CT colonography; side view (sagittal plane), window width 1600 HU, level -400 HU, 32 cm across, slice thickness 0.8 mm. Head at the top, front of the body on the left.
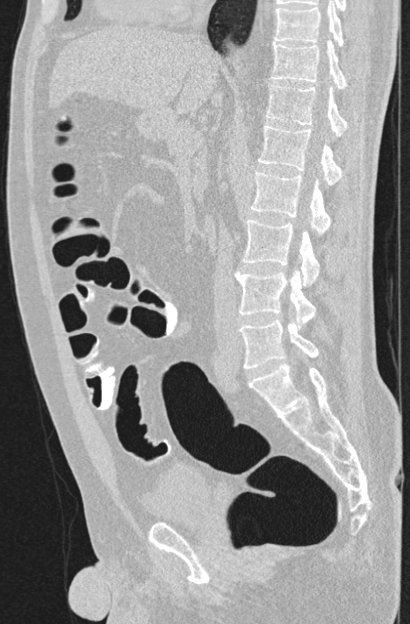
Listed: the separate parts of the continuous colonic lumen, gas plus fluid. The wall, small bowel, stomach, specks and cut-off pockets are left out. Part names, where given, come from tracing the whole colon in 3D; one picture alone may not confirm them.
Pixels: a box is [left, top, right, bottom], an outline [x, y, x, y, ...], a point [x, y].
Position: supine (lying on the back), as the fluid layers on the back side.
The plane lies 1 cm right of the midline. The open lumen of the colon shows in 7 places.
1. Transverse colon: [53, 164, 73, 180]; 1.4 cm wide; no fluid.
2. Transverse colon: [53, 217, 69, 232]; 0.8 cm wide; filled with gas.
3. Transverse colon: outline [84, 235, 94, 235, 98, 238, 107, 240, 109, 246, 107, 252, 102, 256, 98, 256, 96, 248, 88, 255, 83, 254, 78, 256, 68, 265, 62, 265, 57, 262, 53, 252, 54, 246, 62, 240]; 1.8 cm wide; gas only.
4. Transverse colon: [55, 184, 75, 196]; 0.9 cm wide; gas only.
5. Transverse colon: [81, 218, 98, 224]; 0.6 cm wide; gas-filled, no fluid.
6. Sigmoid colon near the rectum: outline [181, 362, 200, 369, 230, 413, 233, 427, 246, 425, 262, 436, 269, 448, 266, 455, 234, 473, 196, 458, 181, 445, 170, 423, 162, 383, 166, 372]; 4.5 cm wide; filled with gas.
7. Rectum near the sigmoid colon: [228, 456, 341, 547]; 5.1 cm wide; under 5% fluid, about 100 HU, up to 5 mm deep, fluid at [335, 501, 341, 528].